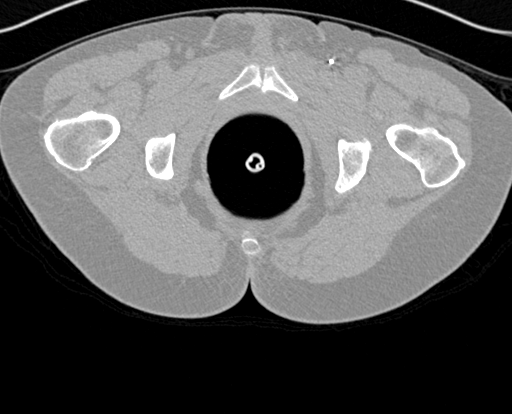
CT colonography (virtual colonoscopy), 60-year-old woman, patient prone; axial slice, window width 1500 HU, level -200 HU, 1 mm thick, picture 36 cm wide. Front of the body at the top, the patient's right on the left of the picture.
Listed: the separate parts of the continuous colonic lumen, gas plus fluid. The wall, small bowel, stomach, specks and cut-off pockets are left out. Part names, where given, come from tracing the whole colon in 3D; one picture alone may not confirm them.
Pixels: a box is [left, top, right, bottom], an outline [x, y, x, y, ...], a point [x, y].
The slice lies about 15 cm below the top of the iliac crests. One piece of colon lumen.
1. Rectum, near the midline: [208, 115, 303, 218] (less an island that is not lumen, at outline [253, 151, 259, 152, 264, 157, 265, 160, 264, 169, 255, 174, 249, 172, 244, 166, 245, 159]); 3.2 cm wide; gas, with bright residue at its wall.